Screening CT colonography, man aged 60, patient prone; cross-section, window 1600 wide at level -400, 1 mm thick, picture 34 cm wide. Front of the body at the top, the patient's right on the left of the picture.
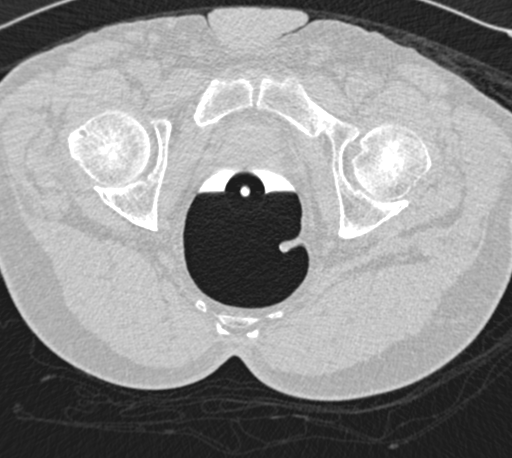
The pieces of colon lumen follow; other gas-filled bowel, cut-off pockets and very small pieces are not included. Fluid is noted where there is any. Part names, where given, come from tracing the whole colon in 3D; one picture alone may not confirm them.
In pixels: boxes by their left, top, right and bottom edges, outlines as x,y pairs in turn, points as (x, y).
Level: about 14 cm below the top of the iliac crests. One piece of colon lumen.
1. Rectum, across the midline: (l=184, t=174, r=307, b=307); 6.2 cm wide; gas-filled; some tagged residue lies along the wall.
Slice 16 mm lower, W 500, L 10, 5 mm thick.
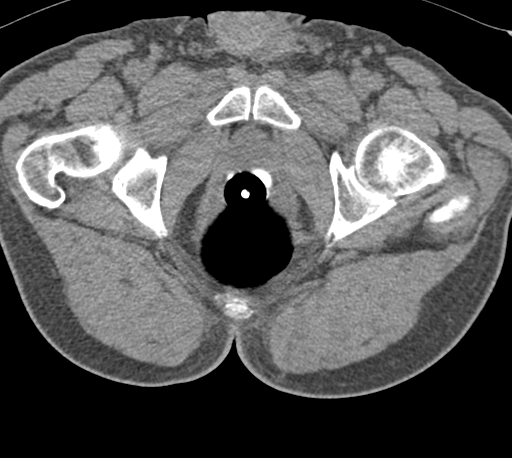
Colon lumen: one piece.
1. Rectum, near the midline: outline (244,174,261,183,264,195,260,206,281,227,289,253,281,268,251,282,220,275,207,257,208,239,231,207,226,198,227,185); 4.6 cm wide; gas-filled; some tagged residue lies along the wall.